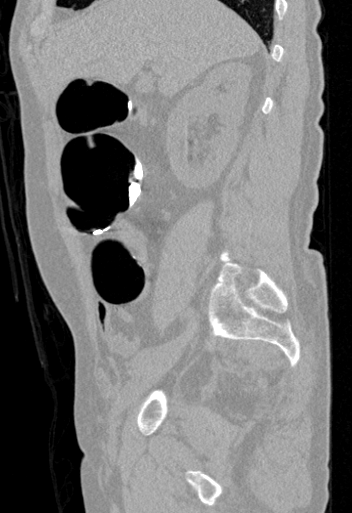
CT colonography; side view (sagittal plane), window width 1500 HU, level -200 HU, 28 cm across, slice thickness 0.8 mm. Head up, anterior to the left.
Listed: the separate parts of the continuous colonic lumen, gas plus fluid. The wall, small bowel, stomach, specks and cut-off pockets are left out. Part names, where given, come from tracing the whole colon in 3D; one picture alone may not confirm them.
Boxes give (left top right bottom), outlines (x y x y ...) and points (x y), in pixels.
Position: supine (face up), as the fluid layers on the back side.
The plane lies 5 cm right of the midline. The open lumen of the colon shows in 3 places.
1. Transverse colon running into the hepatic flexure: (56 79 127 132); 3.7 cm wide; gas-filled; some tagged residue lies along the wall.
2. Ascending colon: (61 134 142 230); 5.4 cm wide; fluid fills about 5%, contrast-tagged, about 1840 HU, up to 12 mm deep, fluid at (128 161 142 204).
3. Cecum: (92 241 143 303); 3.7 cm wide; no fluid.